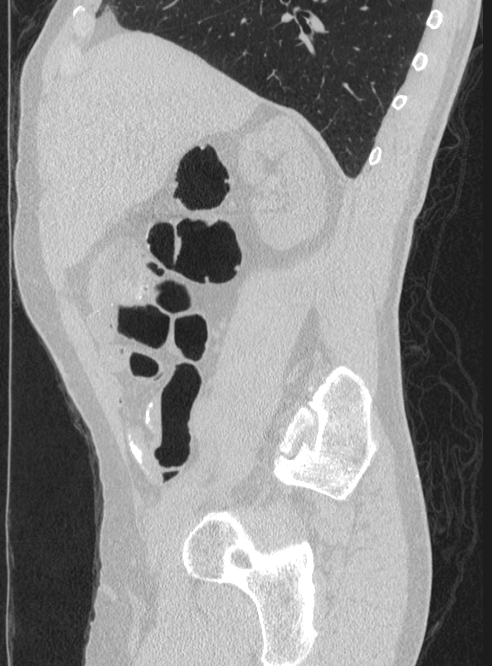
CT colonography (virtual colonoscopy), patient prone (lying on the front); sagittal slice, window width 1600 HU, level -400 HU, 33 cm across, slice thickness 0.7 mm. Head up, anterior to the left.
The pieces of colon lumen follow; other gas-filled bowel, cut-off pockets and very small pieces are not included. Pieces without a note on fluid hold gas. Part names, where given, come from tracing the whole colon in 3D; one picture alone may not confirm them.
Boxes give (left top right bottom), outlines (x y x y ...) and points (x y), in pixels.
The plane lies 5 cm right of the midline. The open lumen of the colon shows in 2 places.
1. Transverse colon: (148 219 240 282); 3.2 cm wide.
2. Transverse colon near the right colic (hepatic) flexure: (175 147 228 209); 3.0 cm wide.